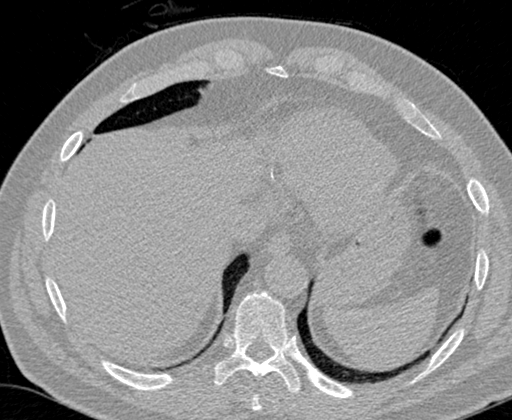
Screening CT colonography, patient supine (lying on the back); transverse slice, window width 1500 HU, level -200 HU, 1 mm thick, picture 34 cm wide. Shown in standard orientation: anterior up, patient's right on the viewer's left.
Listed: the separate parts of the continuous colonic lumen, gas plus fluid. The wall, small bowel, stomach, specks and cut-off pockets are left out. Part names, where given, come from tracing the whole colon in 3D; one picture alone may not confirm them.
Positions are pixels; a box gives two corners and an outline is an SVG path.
Height: about 19 cm above the top of the iliac crests. One piece of colon lumen.
1. Splenic flexure, on the patient's left: x1=424 y1=230 x2=439 y2=244; 0.7 cm wide; gas only.